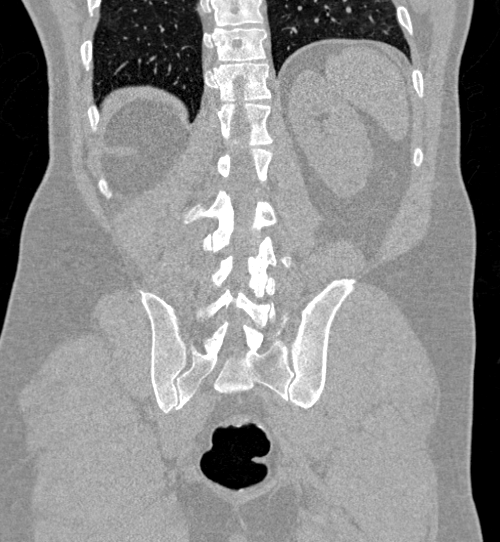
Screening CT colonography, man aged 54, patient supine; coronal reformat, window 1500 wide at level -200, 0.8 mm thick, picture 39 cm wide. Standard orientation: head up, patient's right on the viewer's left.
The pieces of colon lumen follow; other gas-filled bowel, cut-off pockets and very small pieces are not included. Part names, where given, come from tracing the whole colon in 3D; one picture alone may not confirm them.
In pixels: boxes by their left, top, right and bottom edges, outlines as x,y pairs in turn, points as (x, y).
Colon lumen: one piece.
1. Rectum, near the midline: (l=201, t=424, r=269, b=489); 3.4 cm wide; no fluid.